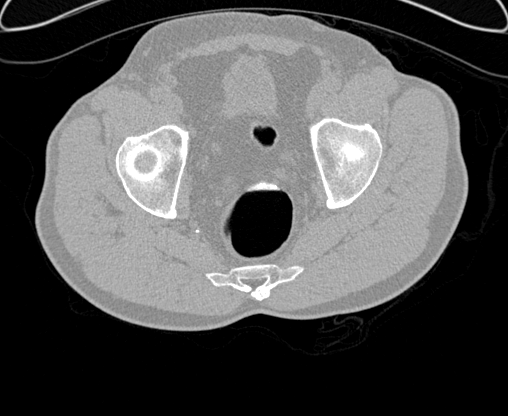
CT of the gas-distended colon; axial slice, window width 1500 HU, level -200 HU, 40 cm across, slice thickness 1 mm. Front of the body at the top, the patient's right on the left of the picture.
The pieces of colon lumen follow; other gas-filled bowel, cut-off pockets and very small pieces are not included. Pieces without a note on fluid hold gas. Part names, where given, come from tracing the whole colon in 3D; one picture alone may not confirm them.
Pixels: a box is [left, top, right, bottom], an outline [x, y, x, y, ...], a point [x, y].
Position: prone (face down), as the fluid layers on the front side.
Level: about 12 cm below the iliac crests. 2 separate pieces of colon lumen.
1. Rectum, near the midline: [229, 183, 291, 256]; 4.6 cm wide; about 5% fluid, tagged (560 HU), up to 8 mm deep, fluid at [251, 183, 278, 192].
2. Sigmoid colon, near the midline: [254, 128, 275, 144]; 1.1 cm wide.